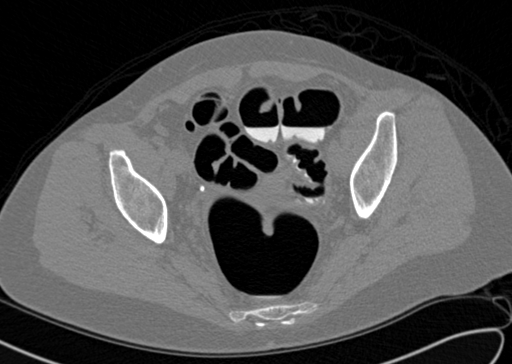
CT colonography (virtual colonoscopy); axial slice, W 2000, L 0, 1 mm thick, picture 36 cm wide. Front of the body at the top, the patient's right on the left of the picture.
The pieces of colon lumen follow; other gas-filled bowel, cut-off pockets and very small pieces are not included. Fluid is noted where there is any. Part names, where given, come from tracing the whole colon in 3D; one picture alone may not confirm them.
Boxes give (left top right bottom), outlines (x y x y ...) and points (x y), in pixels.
The fluid lies against the posterior wall of the bowel, so the patient is supine (lying on the back).
Level: about 10 cm below the iliac crests. 4 separate pieces of colon lumen.
1. Rectum near the sigmoid colon, near the midline: (209 199 317 299); 4.3 cm wide; under 5% fluid, tagged (210 HU), up to 4 mm deep, fluid at (255 294 279 299).
2. Sigmoid colon, near the midline: (240 89 338 142); 2.5 cm wide; 30% of it is fluid, tagged (750 HU), up to 13 mm deep, fluid at (245 124 330 142).
3. Sigmoid colon, on the patient's left: outline (294 145 299 146 301 150 315 150 317 152 317 154 313 157 312 162 316 164 319 161 321 161 324 164 323 170 326 173 321 182 313 180 306 168 299 166 301 160 297 158 296 154 288 151 289 148); 1.1 cm wide; gas-filled; some tagged residue lies along the wall.
4. Sigmoid colon, on the patient's left: (294 186 323 202); 0.9 cm wide; 35% of it is fluid, tagged bright, near 360 HU, up to 5 mm deep, fluid at (304 196 319 202).